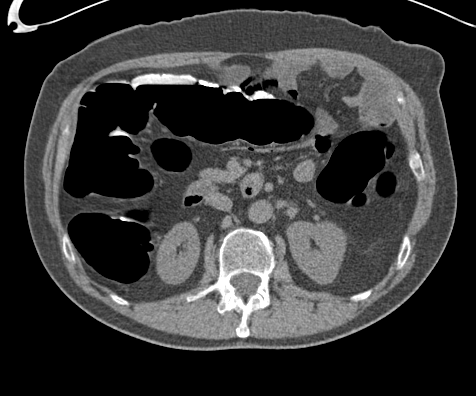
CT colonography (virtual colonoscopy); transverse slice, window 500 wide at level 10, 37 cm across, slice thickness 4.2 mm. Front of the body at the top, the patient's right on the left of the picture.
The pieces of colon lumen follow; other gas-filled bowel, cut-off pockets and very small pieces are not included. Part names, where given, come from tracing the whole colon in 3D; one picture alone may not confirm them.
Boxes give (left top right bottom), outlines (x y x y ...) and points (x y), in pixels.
Position: prone (lying on the front), as the fluid layers on the front side.
The slice lies about 9 cm above the top of the iliac crests. 5 separate pieces of colon lumen.
1. Colon, across the midline: outline (146 74 190 75 216 83 221 90 240 88 244 99 246 95 264 92 303 111 310 124 306 131 287 141 272 139 259 144 238 136 211 142 192 134 175 133 155 113 158 102 154 100 146 110 143 125 135 132 116 124 106 133 113 138 114 133 123 132 137 148 125 155 137 162 133 172 147 172 150 186 132 196 95 190 82 195 70 192 65 187 65 178 80 108 88 108 82 103 84 96 95 94 100 86 118 85 119 81); 4.4 cm wide; 10% of it is fluid, contrast-tagged, about 220 HU, up to 12 mm deep, fluid at (119 74 219 88), (222 87 242 95), (246 92 273 101) and (114 132 124 136).
2. Colon, on the patient's right: (69 214 152 281); 3.9 cm wide; gas, with bright residue at its wall.
3. Colon, on the patient's right: (154 140 188 169); 2.2 cm wide; gas only.
4. Colon, on the patient's left: (317 133 383 200); 3.4 cm wide; gas only.
5. Colon, on the patient's left: (380 177 392 191); 1.1 cm wide; gas-filled, no fluid.